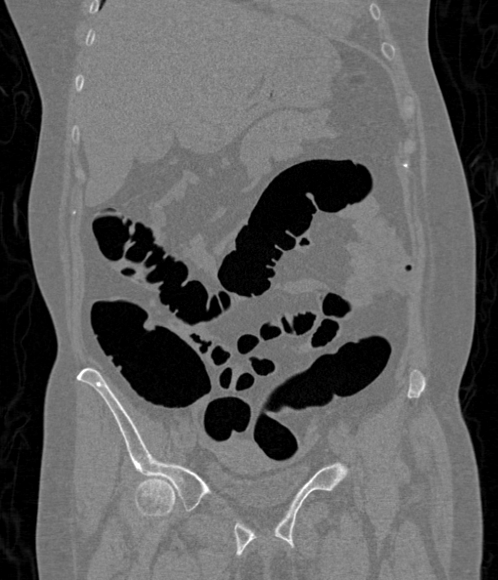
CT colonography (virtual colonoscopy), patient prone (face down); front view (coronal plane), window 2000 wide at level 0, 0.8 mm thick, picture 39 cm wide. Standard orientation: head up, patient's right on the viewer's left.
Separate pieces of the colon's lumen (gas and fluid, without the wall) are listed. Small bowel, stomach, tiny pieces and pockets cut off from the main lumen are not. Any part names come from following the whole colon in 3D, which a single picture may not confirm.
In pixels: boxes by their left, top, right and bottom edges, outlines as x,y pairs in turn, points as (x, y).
8 separate pieces of colon lumen.
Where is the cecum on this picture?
On the patient's right, outline (99,301,137,305,146,314,142,323,146,331,163,327,185,342,202,362,209,390,178,407,156,404,138,394,121,372,122,366,115,365,113,356,105,353,94,331,91,312), 5.4 cm wide, gas-filled, no fluid.
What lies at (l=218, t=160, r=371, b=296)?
Transverse colon, 3.7 cm wide, filled with gas.
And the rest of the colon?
Transverse colon, on the patient's right, (l=93, t=216, r=131, b=259), 2.4 cm wide, gas-filled, no fluid.
Transverse colon, on the patient's right, outline (136,223,149,229,152,243,164,252,163,259,169,256,174,262,180,261,185,265,187,274,180,286,184,287,192,281,199,282,207,294,206,311,215,296,220,313,209,320,191,324,176,315,178,308,172,312,170,305,161,301,160,286,164,281,147,280,157,265,153,263,147,266,145,262,153,251,148,250,138,261,126,257,129,248,136,243,131,237,136,231), 2.3 cm wide, no fluid.
Sigmoid colon, near the midline, (l=205, t=398, r=249, b=440), 2.6 cm wide, gas-filled, no fluid.
Transverse colon, near the midline, (l=219, t=292, r=229, b=308), 0.7 cm wide, no fluid.
Sigmoid colon, near the midline, (l=254, t=414, r=296, b=459), 2.5 cm wide, gas only.
Sigmoid colon near the descending colon, on the patient's left, outline (374,336,383,338,390,352,381,371,362,388,345,396,332,392,330,400,322,405,295,408,283,404,275,410,268,409,275,390,305,372,317,359,336,354,348,342,358,343), 3.4 cm wide, gas only.